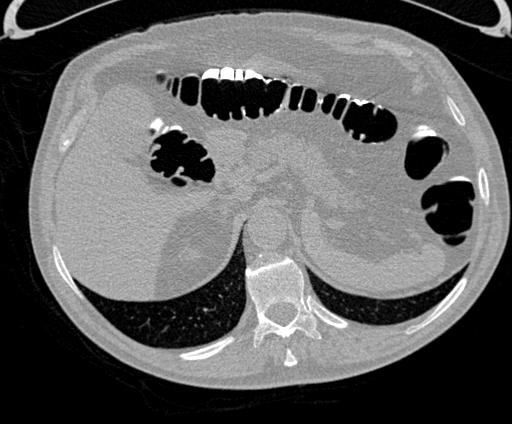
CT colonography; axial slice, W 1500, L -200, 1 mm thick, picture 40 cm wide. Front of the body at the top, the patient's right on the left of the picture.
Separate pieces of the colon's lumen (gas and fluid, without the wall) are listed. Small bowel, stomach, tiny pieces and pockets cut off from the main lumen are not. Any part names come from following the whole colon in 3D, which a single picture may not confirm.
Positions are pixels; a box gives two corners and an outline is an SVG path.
Patient prone: fluid settles along the front wall.
The slice lies about 15 cm above the top of the iliac crests. 10 separate pieces of colon lumen.
1. Right colic (hepatic) flexure, on the patient's right: outline M156 120H159L163 126H178L179 133L186 135L181 141L182 144L193 141L205 150L206 153L199 158V161L211 160L214 172L210 181L181 174L185 169L182 165H178L168 176L164 175L163 170L156 171L152 167L151 161L158 157L153 154L162 146L154 141L160 136V130L151 127Z; 2.1 cm wide; about 10% fluid, contrast-tagged, about 720 HU, fluid at x1=151 y1=120 x2=180 y2=135.
2. Transverse colon, on the patient's right: x1=181 y1=77 x2=198 y2=104; 1.4 cm wide; gas-filled, no fluid.
3. Transverse colon, on the patient's right: x1=201 y1=67 x2=286 y2=119; 3.4 cm wide; 20% of it is fluid, contrast-tagged, about 1930 HU, up to 14 mm deep, fluid at x1=202 y1=67 x2=272 y2=84.
4. Transverse colon, near the midline: x1=289 y1=86 x2=302 y2=109; 0.8 cm wide; gas-filled, no fluid.
5. Transverse colon, on the patient's left: x1=301 y1=89 x2=316 y2=111; 0.9 cm wide; gas-filled, no fluid.
6. Transverse colon, on the patient's left: x1=322 y1=94 x2=334 y2=112; 0.7 cm wide; no fluid.
7. Transverse colon, on the patient's left: outline M340 95H349L353 99L368 101L373 105L371 112L373 116L377 114L378 109L388 111L393 115L396 122L393 134L378 141H363L366 138L364 132H360L357 139L354 138V130L352 128L346 130L343 124L351 102L346 100L338 118L333 115Z; 2.1 cm wide; 5% of it is fluid, tagged bright, near 1260 HU, fluid at x1=340 y1=95 x2=367 y2=106.
8. Transverse colon, on the patient's left: x1=405 y1=126 x2=446 y2=178; 2.4 cm wide; about 15% fluid, contrast-tagged, about 640 HU, up to 12 mm deep, fluid at x1=412 y1=126 x2=437 y2=141.
9. Descending colon near the left colic (splenic) flexure, on the patient's left: x1=422 y1=177 x2=473 y2=234; 2.8 cm wide; fluid fills about 5%, tagged bright, near 690 HU, up to 4 mm deep, fluid at x1=450 y1=177 x2=469 y2=181.
10. Descending colon, on the patient's left: x1=445 y1=237 x2=464 y2=244; 0.6 cm wide; no fluid.